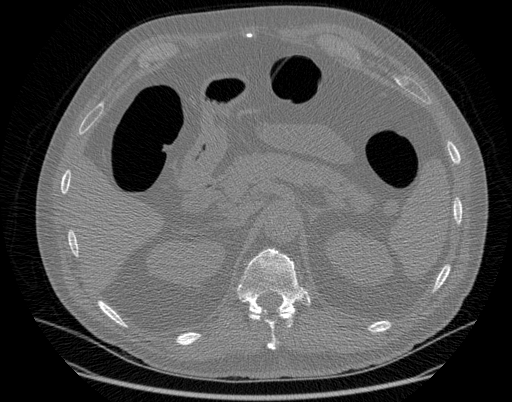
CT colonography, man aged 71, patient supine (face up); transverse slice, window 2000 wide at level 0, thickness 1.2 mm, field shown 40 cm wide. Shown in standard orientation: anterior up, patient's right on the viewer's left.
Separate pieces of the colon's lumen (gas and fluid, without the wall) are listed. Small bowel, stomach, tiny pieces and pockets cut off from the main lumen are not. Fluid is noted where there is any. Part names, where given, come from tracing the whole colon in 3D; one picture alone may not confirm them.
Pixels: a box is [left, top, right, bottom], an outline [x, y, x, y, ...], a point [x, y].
Level: about 14 cm above the top of the iliac crests. Colon lumen: 3 pieces.
1. Right colic (hepatic) flexure, on the patient's right: [112, 85, 182, 191]; 4.2 cm wide.
2. Transverse colon, near the midline: [272, 56, 320, 102]; 3.1 cm wide.
3. Descending colon near the left colic (splenic) flexure, on the patient's left: [366, 131, 417, 187]; 3.4 cm wide.
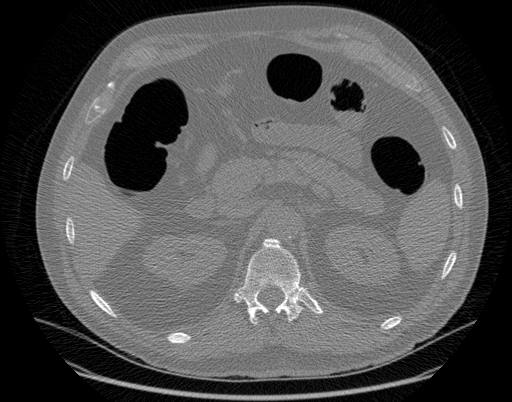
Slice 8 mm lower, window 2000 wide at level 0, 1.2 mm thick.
3 separate pieces of colon lumen.
1. Right colic (hepatic) flexure, on the patient's right: [105, 79, 187, 190]; 4.3 cm wide.
2. Transverse colon, near the midline: [267, 54, 321, 101]; 3.5 cm wide.
3. Descending colon near the left colic (splenic) flexure, on the patient's left: [371, 137, 423, 193]; 3.3 cm wide.
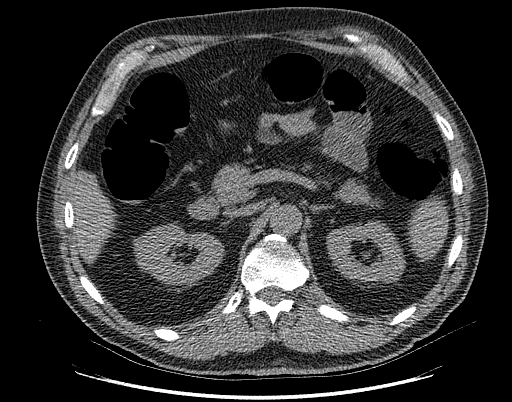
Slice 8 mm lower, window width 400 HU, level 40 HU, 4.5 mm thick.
Colon lumen: 3 pieces.
1. Transverse colon running into the right colic (hepatic) flexure, on the patient's right: outline [159, 74, 172, 76, 181, 83, 188, 105, 187, 123, 173, 127, 166, 141, 147, 138, 149, 144, 161, 146, 159, 151, 167, 158, 163, 177, 145, 197, 120, 198, 111, 190, 104, 173, 103, 153, 116, 149, 106, 145, 106, 141, 117, 121, 129, 125, 124, 118, 131, 116, 127, 108, 139, 112, 131, 102, 135, 91, 146, 79]; 4.4 cm wide.
2. Transverse colon, near the midline: [270, 54, 320, 100]; 3.4 cm wide.
3. Descending colon near the left colic (splenic) flexure, on the patient's left: [380, 147, 438, 197]; 2.5 cm wide.